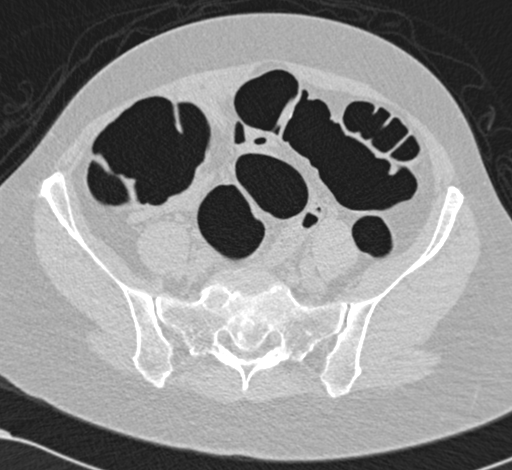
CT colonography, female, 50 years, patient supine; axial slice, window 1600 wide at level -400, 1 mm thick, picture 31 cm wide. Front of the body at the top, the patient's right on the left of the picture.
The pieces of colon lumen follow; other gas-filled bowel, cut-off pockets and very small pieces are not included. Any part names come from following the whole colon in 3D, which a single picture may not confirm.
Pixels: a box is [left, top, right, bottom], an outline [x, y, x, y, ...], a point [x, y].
Level: about 5 cm below the top of the iliac crests. Colon lumen: 9 pieces.
1. Colonic loop, on the patient's right: outline [92, 162, 97, 164, 108, 175, 114, 175, 119, 179, 126, 190, 125, 201, 117, 204, 107, 203, 98, 199, 93, 194, 88, 183, 89, 168]; 1.7 cm wide; gas-filled, no fluid.
2. Colonic loop, on the patient's right: outline [153, 97, 170, 102, 173, 124, 179, 134, 183, 133, 181, 103, 191, 104, 201, 112, 209, 133, 202, 160, 194, 168, 190, 182, 158, 204, 141, 202, 136, 179, 115, 173, 103, 155, 93, 151, 98, 136, 123, 112]; 4.4 cm wide; filled with gas.
3. Colonic loop, near the midline: [198, 185, 263, 257]; 3.2 cm wide; gas-filled, no fluid.
4. Colonic loop, near the midline: [235, 70, 297, 130]; 2.8 cm wide; filled with gas.
5. Colonic loop, near the midline: [236, 154, 307, 217]; 3.0 cm wide; filled with gas.
6. Colonic loop, on the patient's left: outline [303, 91, 308, 101, 324, 103, 329, 120, 338, 124, 345, 136, 362, 144, 375, 158, 387, 161, 389, 176, 405, 168, 416, 183, 411, 196, 382, 209, 353, 209, 340, 203, 320, 177, 318, 168, 283, 138]; 3.5 cm wide; gas only.
7. Colonic loop, on the patient's left: outline [353, 102, 371, 104, 373, 107, 372, 115, 382, 108, 389, 115, 381, 127, 386, 127, 396, 118, 404, 126, 406, 133, 386, 151, 380, 150, 373, 144, 372, 137, 364, 138, 359, 130, 353, 131, 347, 128, 343, 118, 347, 107]; 1.7 cm wide; gas-filled, no fluid.
8. Colonic loop, on the patient's left: [353, 216, 390, 256]; 2.1 cm wide; gas only.
9. Colonic loop, on the patient's left: outline [410, 136, 413, 137, 418, 146, 418, 151, 416, 154, 412, 158, 404, 160, 392, 156, 392, 153]; 1.1 cm wide; gas-filled, no fluid.